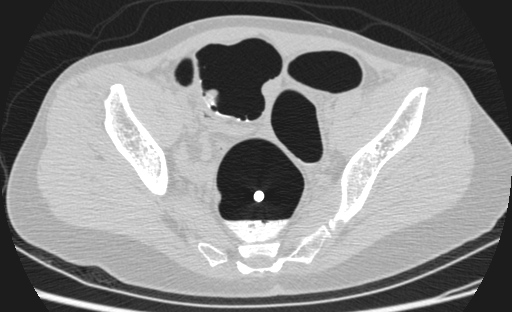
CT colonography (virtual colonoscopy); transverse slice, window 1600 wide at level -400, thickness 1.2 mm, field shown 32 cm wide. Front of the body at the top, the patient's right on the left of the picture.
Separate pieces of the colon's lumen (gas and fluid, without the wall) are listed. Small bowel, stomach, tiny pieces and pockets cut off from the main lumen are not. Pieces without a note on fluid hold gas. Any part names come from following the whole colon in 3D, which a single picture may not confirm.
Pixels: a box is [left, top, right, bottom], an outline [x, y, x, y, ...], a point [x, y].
Position: supine (face up), as the fluid layers on the posterior side.
The slice lies about 8 cm below the top of the iliac crests. Colon lumen: 5 pieces.
1. Upper cecum or lowest ascending colon, on the patient's right: [176, 60, 192, 85]; 1.0 cm wide.
2. Cecum, near the midline: [196, 39, 281, 119]; 3.3 cm wide; gas-filled; some tagged residue lies along the wall.
3. Rectum near the sigmoid colon, near the midline: [217, 139, 303, 242]; 4.9 cm wide; about 15% fluid, tagged bright, near 450 HU, up to 16 mm deep, fluid at [222, 217, 288, 242].
4. Sigmoid colon, near the midline: [271, 91, 321, 161]; 2.7 cm wide.
5. Sigmoid colon, on the patient's left: [288, 51, 361, 92]; 2.5 cm wide.
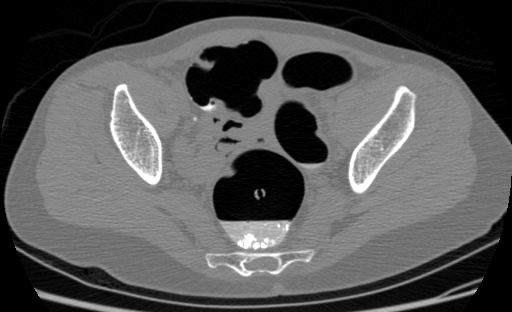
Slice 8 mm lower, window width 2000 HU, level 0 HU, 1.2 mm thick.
Colon lumen: 4 pieces.
1. Cecum, near the midline: outline [251, 41, 266, 45, 276, 58, 273, 72, 259, 80, 252, 94, 260, 100, 259, 110, 244, 116, 215, 96, 207, 101, 216, 105, 215, 110, 205, 111, 198, 107, 187, 85, 189, 69, 196, 67, 208, 72, 214, 66, 214, 59, 201, 57, 206, 49, 237, 48]; 3.0 cm wide; a little fluid, contrast-tagged, about 660 HU, up to 6 mm deep, fluid at [198, 102, 216, 111].
2. Rectum near the sigmoid colon, near the midline: [213, 150, 303, 250]; 4.9 cm wide; 25% of it is fluid, tagged (480 HU), up to 21 mm deep, fluid at [218, 218, 293, 250].
3. Sigmoid colon, on the patient's left: [275, 102, 326, 168]; 2.4 cm wide; 5% of it is fluid, contrast-tagged, about 290 HU, up to 6 mm deep, fluid at [302, 160, 324, 168].
4. Sigmoid colon, on the patient's left: [283, 53, 350, 89]; 2.3 cm wide.
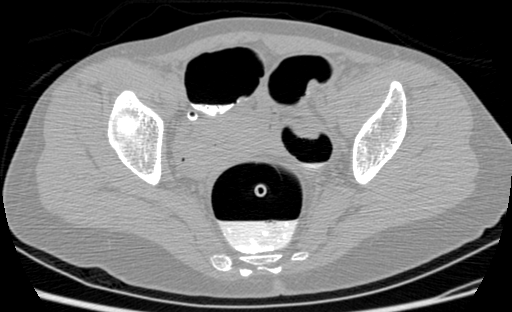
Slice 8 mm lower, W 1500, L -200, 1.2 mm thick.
4 separate pieces of colon lumen.
1. Cecum, near the midline: [185, 48, 263, 116]; 3.5 cm wide; fluid fills about 10%, tagged (730 HU), up to 10 mm deep, fluid at [190, 101, 234, 116].
2. Rectum near the sigmoid colon, near the midline: [212, 164, 301, 254]; 5.2 cm wide; about 35% fluid, contrast-tagged, about 450 HU, up to 24 mm deep, fluid at [215, 217, 297, 254].
3. Sigmoid colon, near the midline: [269, 56, 330, 103]; 2.3 cm wide.
4. Sigmoid colon, on the patient's left: outline [285, 128, 296, 138, 310, 141, 318, 139, 321, 135, 326, 136, 331, 145, 331, 149, 328, 158, 325, 160, 325, 164, 321, 167, 302, 166, 301, 161, 288, 150, 283, 141, 282, 135]; 1.7 cm wide; about 10% fluid, contrast-tagged, about 290 HU, up to 4 mm deep, fluid at [301, 161, 325, 167].